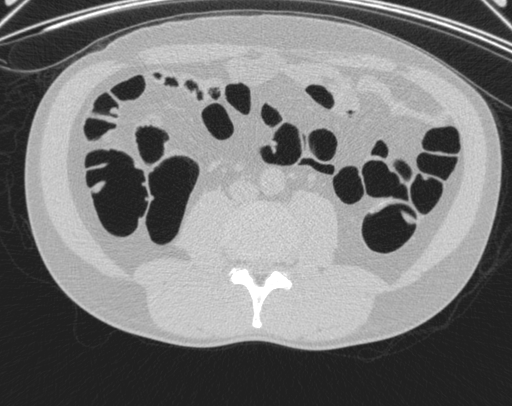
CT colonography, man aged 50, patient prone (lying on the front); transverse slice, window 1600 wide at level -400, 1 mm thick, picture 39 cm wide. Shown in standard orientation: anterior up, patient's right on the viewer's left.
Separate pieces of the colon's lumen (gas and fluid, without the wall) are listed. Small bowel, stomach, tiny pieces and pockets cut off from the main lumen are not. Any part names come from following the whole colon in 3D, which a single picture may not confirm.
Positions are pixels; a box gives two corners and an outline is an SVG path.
Height: about 3 cm above the top of the iliac crests. 2 separate pieces of colon lumen.
| Part | Side | Place | Width | Content |
| --- | --- | --- | --- | --- |
| cecum-ascending junction | on the patient's right | x1=86 y1=150 x2=146 y2=235 | 3.4 cm | gas only |
| descending colon | on the patient's left | x1=363 y1=205 x2=414 y2=252 | 3.0 cm | gas-filled, no fluid |